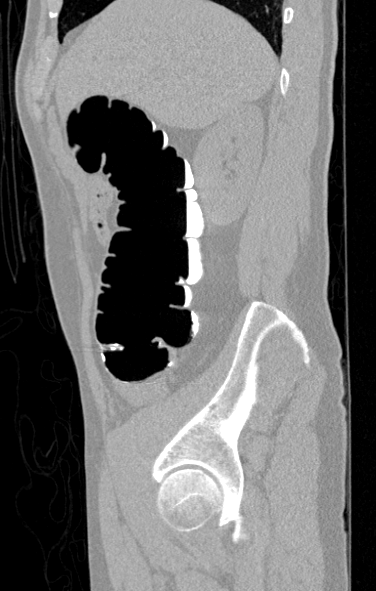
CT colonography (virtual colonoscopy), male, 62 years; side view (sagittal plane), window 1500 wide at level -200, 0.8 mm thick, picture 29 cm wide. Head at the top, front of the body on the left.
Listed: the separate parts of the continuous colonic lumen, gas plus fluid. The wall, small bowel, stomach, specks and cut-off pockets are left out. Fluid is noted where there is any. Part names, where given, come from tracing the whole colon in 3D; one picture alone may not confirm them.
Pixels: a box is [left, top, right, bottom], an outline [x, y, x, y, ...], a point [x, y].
Position: supine (lying on the back), as the fluid layers on the back side.
The plane lies 8 cm right of the midline. One piece of colon lumen.
1. Stretch from the right colic (hepatic) flexure to the cecum: outline [93, 96, 106, 97, 109, 109, 113, 100, 126, 102, 129, 110, 144, 114, 152, 132, 165, 132, 168, 140, 160, 149, 170, 146, 187, 161, 203, 220, 196, 239, 202, 274, 195, 283, 174, 284, 189, 288, 188, 305, 168, 304, 192, 310, 198, 329, 180, 346, 155, 335, 150, 342, 172, 350, 173, 364, 137, 380, 109, 370, 104, 352, 125, 346, 101, 342, 96, 331, 97, 316, 104, 312, 99, 295, 102, 287, 111, 287, 102, 273, 107, 257, 116, 256, 109, 252, 112, 238, 132, 228, 118, 224, 126, 201, 109, 180, 112, 174, 103, 171, 106, 153, 89, 172, 76, 156, 81, 145, 69, 143, 70, 114, 78, 114]; 5.9 cm wide; 10% of it is fluid, contrast-tagged, about 1240 HU, fluid at [162, 132, 168, 144], [175, 160, 203, 283], [182, 285, 191, 306], [189, 311, 198, 335] and [166, 348, 175, 366].